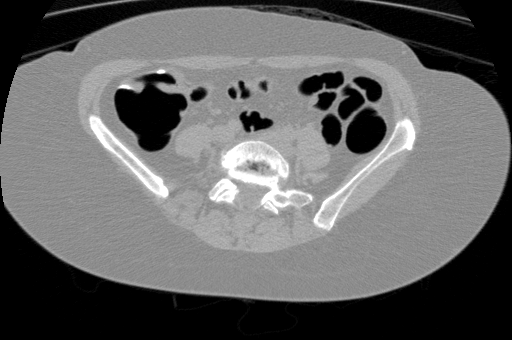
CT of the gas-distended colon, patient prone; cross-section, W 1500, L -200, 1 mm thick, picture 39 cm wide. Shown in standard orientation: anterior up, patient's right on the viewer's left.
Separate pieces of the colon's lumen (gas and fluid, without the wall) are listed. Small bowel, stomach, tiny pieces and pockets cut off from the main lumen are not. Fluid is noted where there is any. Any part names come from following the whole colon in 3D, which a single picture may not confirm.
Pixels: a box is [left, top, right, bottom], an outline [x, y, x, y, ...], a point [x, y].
Level: about 2 cm below the top of the iliac crests. Colon lumen: 2 pieces.
| Part | Side | Place | Width | Content |
| --- | --- | --- | --- | --- |
| cecum near the ascending colon | on the patient's right | outline [158, 70, 164, 70, 174, 82, 154, 80, 151, 84, 168, 95, 181, 95, 186, 105, 178, 110, 179, 120, 176, 125, 164, 134, 169, 136, 166, 143, 158, 149, 149, 150, 140, 145, 139, 135, 121, 120, 115, 96, 122, 85, 130, 86, 133, 93, 139, 94, 148, 82, 144, 77, 156, 74] | 3.7 cm | under 5% fluid, tagged bright, near 890 HU, up to 4 mm deep, fluid at [157, 70, 164, 74] |
| junction of the sigmoid and descending colon | on the patient's left | [346, 109, 385, 152] | 2.6 cm | gas |